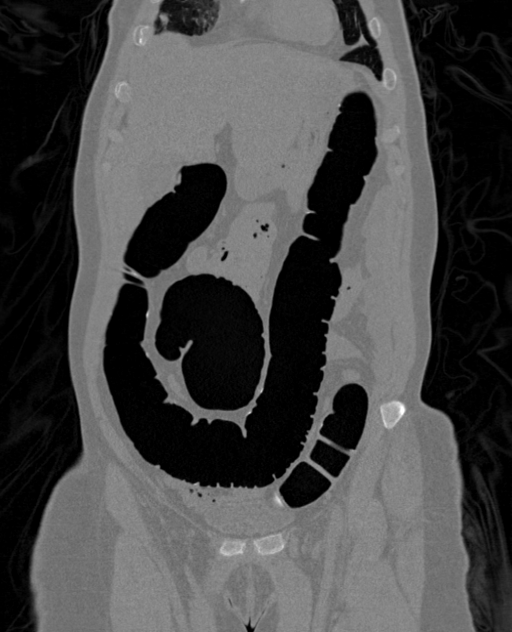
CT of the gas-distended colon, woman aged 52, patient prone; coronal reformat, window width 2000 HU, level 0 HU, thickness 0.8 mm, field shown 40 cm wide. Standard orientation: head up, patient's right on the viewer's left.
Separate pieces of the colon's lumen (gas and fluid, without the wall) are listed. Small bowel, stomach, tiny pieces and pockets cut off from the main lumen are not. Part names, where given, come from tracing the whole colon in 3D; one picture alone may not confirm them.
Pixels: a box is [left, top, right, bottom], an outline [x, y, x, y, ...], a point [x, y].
6 separate pieces of colon lumen.
1. Transverse colon, across the midline: outline [353, 93, 364, 93, 371, 102, 376, 154, 362, 175, 358, 197, 348, 205, 338, 250, 328, 259, 337, 265, 340, 284, 329, 297, 334, 300, 329, 319, 320, 320, 327, 324, 325, 361, 312, 392, 316, 404, 303, 446, 264, 486, 232, 481, 228, 487, 218, 481, 202, 486, 173, 476, 135, 447, 105, 373, 106, 332, 120, 290, 130, 284, 146, 292, 139, 345, 166, 392, 162, 403, 189, 413, 191, 426, 200, 419, 209, 425, 228, 421, 245, 438, 247, 417, 264, 390, 273, 355, 269, 326, 277, 280, 299, 237, 319, 240, 303, 227, 305, 217, 316, 212, 308, 207, 308, 193, 333, 151, 328, 144, 342, 103]; 4.6 cm wide; gas, with bright residue at its wall.
2. Transverse colon, on the patient's right: outline [200, 164, 216, 165, 225, 176, 224, 194, 213, 217, 173, 263, 160, 268, 154, 276, 143, 276, 125, 261, 135, 230, 149, 208, 167, 194, 176, 193, 175, 186, 182, 181, 182, 168]; 4.0 cm wide; no fluid.
3. Cecum near the ascending colon, on the patient's right: [156, 275, 264, 409]; 5.9 cm wide; gas only.
4. Sigmoid colon, on the patient's left: outline [302, 462, 316, 470, 330, 483, 327, 489, 315, 499, 300, 506, 291, 506, 280, 492, 280, 488, 297, 465]; 2.8 cm wide; filled with gas.
5. Sigmoid colon, on the patient's left: outline [317, 440, 320, 440, 322, 443, 348, 456, 347, 460, 337, 475, 333, 475, 311, 458, 311, 454, 317, 443]; 1.7 cm wide; gas-filled, no fluid.
6. Sigmoid colon near the descending colon, on the patient's left: [320, 384, 367, 449]; 2.7 cm wide; gas-filled, no fluid.